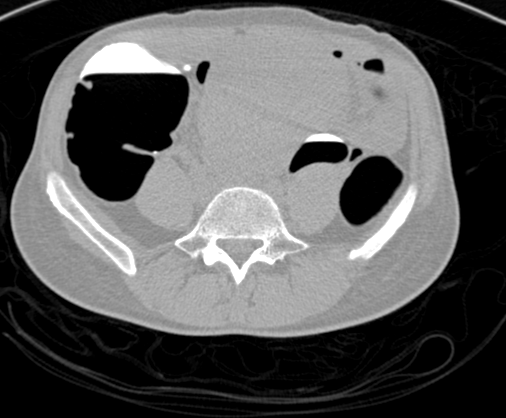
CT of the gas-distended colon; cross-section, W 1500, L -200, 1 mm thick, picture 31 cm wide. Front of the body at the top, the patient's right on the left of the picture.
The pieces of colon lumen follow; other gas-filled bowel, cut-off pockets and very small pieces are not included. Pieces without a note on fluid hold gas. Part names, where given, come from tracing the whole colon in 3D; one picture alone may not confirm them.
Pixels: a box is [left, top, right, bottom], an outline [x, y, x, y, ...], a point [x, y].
Position: prone (lying on the front), as the fluid layers on the front side.
Level: about 1 cm below the top of the iliac crests. 3 separate pieces of colon lumen.
Colonic loop, on the patient's right, at [66, 43, 187, 200]: 5.5 cm wide, about 15% fluid, tagged bright, near 1010 HU, up to 22 mm deep, fluid at [82, 43, 182, 78]. Colonic loop, on the patient's left, at outline [322, 134, 340, 138, 342, 140, 341, 143, 346, 147, 346, 155, 338, 161, 313, 161, 291, 171, 290, 166, 292, 160, 306, 143, 305, 140, 310, 136]: 1.6 cm wide, fluid fills about 20%, tagged (890 HU), up to 6 mm deep, fluid at [305, 134, 342, 143]. Colonic loop, on the patient's left, at [340, 157, 401, 223]: 2.8 cm wide.